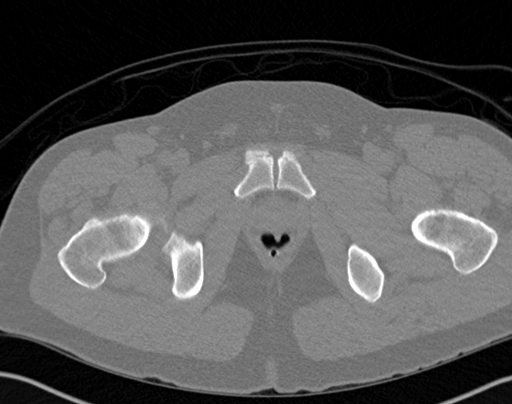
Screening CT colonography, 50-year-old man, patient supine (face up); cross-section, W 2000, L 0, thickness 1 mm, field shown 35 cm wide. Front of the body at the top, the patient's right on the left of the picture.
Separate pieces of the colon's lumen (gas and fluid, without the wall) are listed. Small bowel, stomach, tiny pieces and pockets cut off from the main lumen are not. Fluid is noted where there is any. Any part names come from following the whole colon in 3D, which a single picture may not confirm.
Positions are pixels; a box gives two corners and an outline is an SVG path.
Height: about 17 cm below the iliac crests. Colon lumen: one piece.
1. Rectum, near the midline: x1=262 y1=235 x2=288 y2=246; 0.7 cm wide.